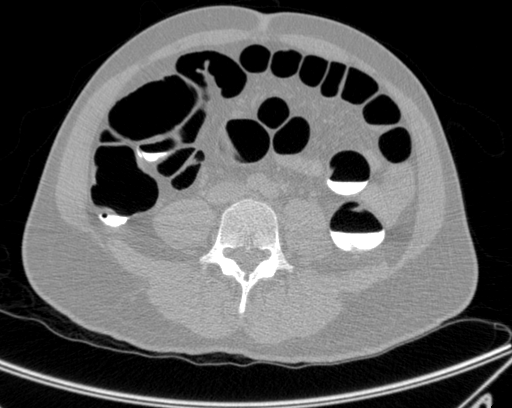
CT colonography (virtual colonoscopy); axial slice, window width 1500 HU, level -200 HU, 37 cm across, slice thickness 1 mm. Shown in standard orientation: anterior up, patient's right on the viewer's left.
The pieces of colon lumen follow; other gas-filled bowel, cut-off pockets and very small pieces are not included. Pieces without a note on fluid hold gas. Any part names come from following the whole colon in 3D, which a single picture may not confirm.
Positions are pixels; a box gives two corners and an outline is an SVG path.
Position: supine, as the fluid layers on the posterior side.
The slice lies at the top of the iliac crests. The open lumen of the colon shows in 6 places.
Colonic loop, on the patient's right, at x1=92 y1=146 x2=157 y2=226: 3.4 cm wide, 10% of it is fluid, contrast-tagged, about 1240 HU, up to 12 mm deep, fluid at x1=100 y1=210 x2=129 y2=226. Colonic loop, on the patient's right, at x1=109 y1=76 x2=195 y2=139: 3.6 cm wide. Colonic loop, on the patient's right, at outline M166 140H170L172 144L170 147L167 148L165 151L166 153L164 155L154 160H148L141 157L140 152L142 151V149L140 146L160 143Z: 1.1 cm wide, 45% of it is fluid, tagged (940 HU), up to 8 mm deep, fluid at x1=140 y1=150 x2=166 y2=160. Colonic loop, near the midline, at x1=227 y1=120 x2=268 y2=161: 2.4 cm wide. Colonic loop, on the patient's left, at x1=328 y1=151 x2=368 y2=194: 2.4 cm wide, fluid fills about 35%, tagged bright, near 1050 HU, up to 11 mm deep, fluid at x1=328 y1=179 x2=366 y2=194. Colonic loop, on the patient's left, at x1=331 y1=203 x2=383 y2=250: 2.8 cm wide, about 55% fluid, tagged (960 HU), up to 18 mm deep, fluid at x1=331 y1=226 x2=383 y2=250.